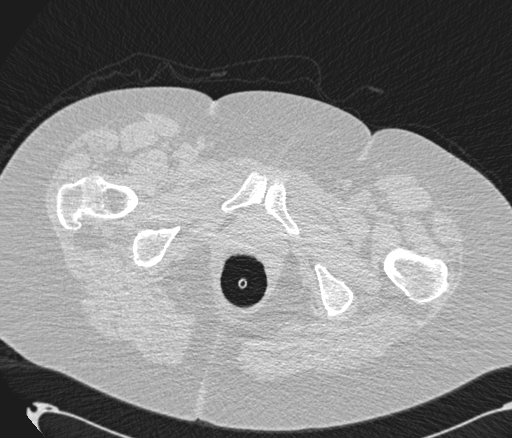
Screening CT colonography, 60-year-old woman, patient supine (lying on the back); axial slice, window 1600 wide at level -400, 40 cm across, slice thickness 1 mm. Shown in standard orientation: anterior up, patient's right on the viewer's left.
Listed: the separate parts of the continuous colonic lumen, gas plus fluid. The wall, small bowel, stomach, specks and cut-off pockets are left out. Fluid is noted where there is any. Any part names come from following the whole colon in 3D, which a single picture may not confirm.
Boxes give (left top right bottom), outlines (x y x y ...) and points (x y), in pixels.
Level: about 17 cm below the top of the iliac crests. The open lumen of the colon shows in one place.
Rectum, near the midline, at (221 256 266 306): 3.5 cm wide.